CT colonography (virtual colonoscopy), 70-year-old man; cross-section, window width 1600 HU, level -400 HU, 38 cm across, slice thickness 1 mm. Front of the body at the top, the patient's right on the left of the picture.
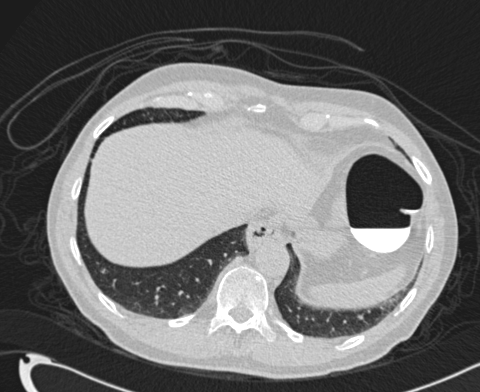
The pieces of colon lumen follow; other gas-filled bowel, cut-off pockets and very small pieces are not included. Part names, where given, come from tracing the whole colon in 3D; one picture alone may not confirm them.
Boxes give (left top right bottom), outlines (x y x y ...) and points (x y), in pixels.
The fluid lies against the posterior wall of the bowel, so the patient is supine (lying on the back).
Level: about 18 cm above the iliac crests. The open lumen of the colon shows in one place.
Colonic loop, on the patient's left, at (346 155 422 251): 4.7 cm wide, fluid fills about 20%, contrast-tagged, about 1010 HU, up to 20 mm deep, fluid at (351 226 408 251).